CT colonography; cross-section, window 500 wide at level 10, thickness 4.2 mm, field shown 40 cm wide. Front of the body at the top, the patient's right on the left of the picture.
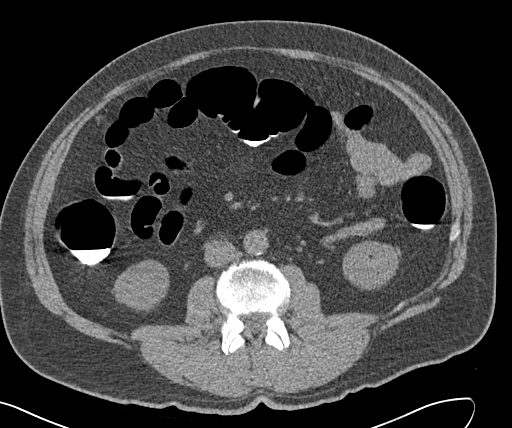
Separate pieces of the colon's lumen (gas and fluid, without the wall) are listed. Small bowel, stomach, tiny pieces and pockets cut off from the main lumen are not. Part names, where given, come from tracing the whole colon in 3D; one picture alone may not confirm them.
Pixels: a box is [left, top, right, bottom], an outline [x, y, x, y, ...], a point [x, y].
The fluid lies against the posterior wall of the bowel, so the patient is supine (face up).
Level: about 7 cm above the top of the iliac crests. 3 separate pieces of colon lumen.
1. Ascending colon, on the patient's right: [63, 200, 113, 263]; 3.8 cm wide; fluid fills about 20%, tagged bright, near 1030 HU, up to 13 mm deep, fluid at [71, 247, 108, 263].
2. Transverse colon, across the midline: outline [225, 67, 244, 69, 254, 79, 252, 114, 263, 100, 262, 82, 275, 80, 295, 87, 303, 95, 300, 121, 285, 130, 268, 132, 260, 144, 246, 143, 239, 134, 242, 129, 229, 124, 231, 118, 225, 121, 226, 115, 221, 111, 206, 113, 188, 94, 191, 82, 200, 74]; 3.6 cm wide; a little fluid, tagged (880 HU), up to 6 mm deep, fluid at [244, 138, 264, 145].
3. Descending colon, on the patient's left: [403, 178, 443, 228]; 3.1 cm wide; about 5% fluid, contrast-tagged, about 500 HU, up to 5 mm deep, fluid at [413, 222, 433, 228].
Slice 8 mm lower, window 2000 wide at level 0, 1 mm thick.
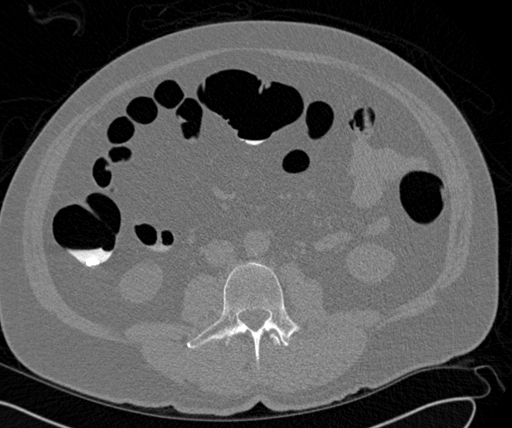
3 separate pieces of colon lumen.
1. Ascending colon, on the patient's right: [53, 193, 120, 266]; 3.5 cm wide; about 15% fluid, contrast-tagged, about 850 HU, up to 16 mm deep, fluid at [67, 246, 110, 266].
2. Transverse colon, across the midline: outline [226, 70, 255, 76, 260, 81, 259, 94, 272, 82, 293, 88, 302, 101, 300, 114, 273, 130, 261, 143, 246, 143, 228, 117, 209, 108, 198, 96, 200, 86, 203, 92, 205, 90, 207, 78]; 3.7 cm wide; under 5% fluid, contrast-tagged, about 810 HU, up to 5 mm deep, fluid at [242, 138, 263, 144].
3. Descending colon, on the patient's left: [400, 172, 442, 222]; 3.1 cm wide; filled with gas.
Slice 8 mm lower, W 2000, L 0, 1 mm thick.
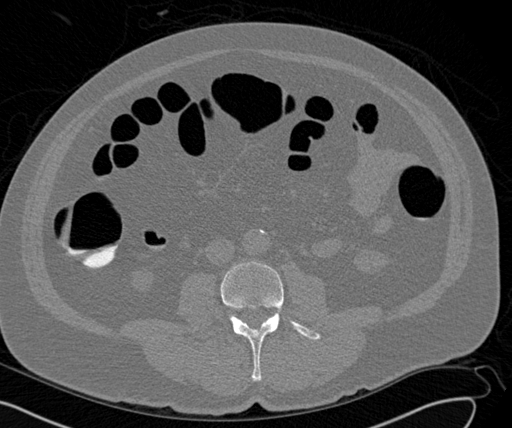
The open lumen of the colon shows in 5 places.
1. Ascending colon, on the patient's right: [55, 209, 66, 235]; 0.7 cm wide; gas-filled, no fluid.
2. Ascending colon, on the patient's right: [68, 193, 121, 267]; 3.7 cm wide; 25% of it is fluid, tagged bright, near 760 HU, up to 20 mm deep, fluid at [68, 243, 115, 267].
3. Transverse colon, near the midline: [212, 74, 281, 131]; 3.7 cm wide; gas-filled, no fluid.
4. Transverse colon, on the patient's left: [286, 96, 294, 112]; 0.6 cm wide; gas-filled, no fluid.
5. Descending colon, on the patient's left: [399, 166, 444, 216]; 3.3 cm wide; no fluid.